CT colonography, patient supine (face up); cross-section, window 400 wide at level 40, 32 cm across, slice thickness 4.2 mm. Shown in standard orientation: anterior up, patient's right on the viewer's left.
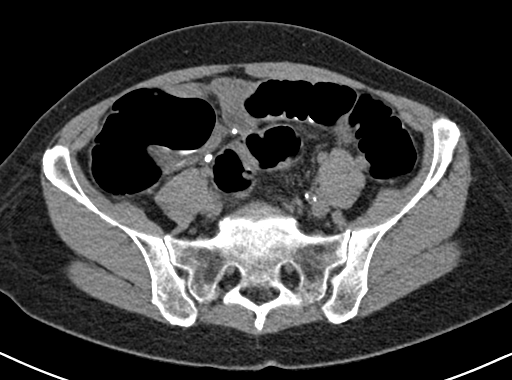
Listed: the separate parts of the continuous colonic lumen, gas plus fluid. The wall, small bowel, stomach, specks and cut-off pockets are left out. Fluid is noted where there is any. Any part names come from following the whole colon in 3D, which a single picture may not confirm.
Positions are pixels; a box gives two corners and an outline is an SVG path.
The slice lies about 4 cm below the iliac crests. Colon lumen: 5 pieces.
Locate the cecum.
On the patient's right, outline M139 90L146 91L151 98L167 95L202 101L213 113V124L206 138L190 152L162 143H145L142 153L157 170L156 178L136 195L125 197L98 181L93 150L103 146L98 137L108 119L122 112L121 107L114 108L115 103Z, 3.2 cm wide, a trace of fluid.
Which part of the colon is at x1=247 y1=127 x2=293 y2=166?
Sigmoid colon, 1.6 cm wide.
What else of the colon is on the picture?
Sigmoid colon, near the midline, x1=215 y1=150 x2=245 y2=190, 1.5 cm wide.
Sigmoid colon, on the patient's left, x1=247 y1=81 x2=354 y2=121, 2.3 cm wide.
Junction of the sigmoid and descending colon, on the patient's left, outline M363 97L387 108L389 112L386 118L397 119L399 130L406 133L414 152V160L407 170L385 176L374 174L373 163L367 158L371 149H362L359 144L365 137L357 134L362 121L352 118Z, 2.6 cm wide.
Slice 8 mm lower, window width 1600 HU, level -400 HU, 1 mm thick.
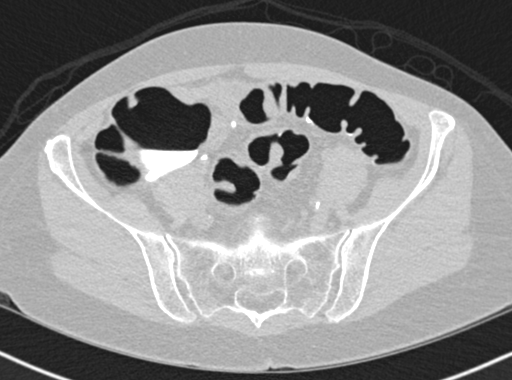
7 separate pieces of colon lumen.
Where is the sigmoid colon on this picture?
Near the midline, outline M222 159H229L239 168H247L255 174L259 183L258 187L252 191L253 196L250 199L237 203L227 202L217 198L215 195L216 191L233 194L237 189L235 184L228 179H214L213 175L216 166Z, 1.4 cm wide; near the midline, x1=240 y1=89 x2=265 y2=122, 1.3 cm wide; near the midline, outline M286 131H290L297 136H303L307 140L308 146L305 152L291 161L289 165L294 166L280 179L274 176L272 171L283 165L284 149L282 145L277 140H272L268 147L267 161L263 164H259L250 156L249 145L261 137L276 135L279 138Z, 1.4 cm wide; sigmoid colon near the descending colon, on the patient's left, outline M301 83L311 89L320 83L350 88L353 91L347 103L350 107L363 92L373 94L391 110L403 132L401 141L408 142L407 149L398 160L376 162L379 156L367 154L363 150L366 142L355 139L363 131L360 126L347 131L348 121L342 118L340 129L330 131L310 117L309 105L301 116L296 113L294 104L288 110V86L295 88Z, 2.4 cm wide.
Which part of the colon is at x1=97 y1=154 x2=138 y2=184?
Cecum, 1.4 cm wide.
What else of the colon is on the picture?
Cecum, on the patient's right, x1=95 y1=126 x2=123 y2=151, 1.3 cm wide.
Cecum, on the patient's right, outline M153 87L164 89L187 106L202 104L209 112V124L205 138L189 162L149 181L141 159L143 146L120 128L112 112L123 98L126 107L132 109L139 102L135 94Z, 3.9 cm wide, 20% of it is fluid, tagged bright, near 920 HU, up to 22 mm deep, fluid at x1=140 y1=147 x2=199 y2=181.
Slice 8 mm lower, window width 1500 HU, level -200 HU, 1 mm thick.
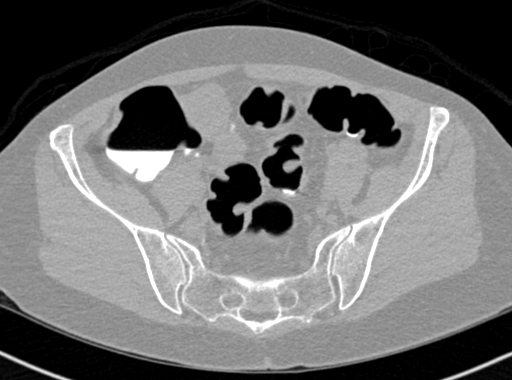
6 separate pieces of colon lumen.
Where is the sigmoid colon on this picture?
Near the midline, outline M239 164H247L254 169L259 178L260 193L249 201L239 200L232 206L231 212L234 216L242 214V223L238 231L227 233L223 229V224L213 218L207 202L217 197L211 187L213 180L227 182L230 176L226 170Z, 1.9 cm wide; near the midline, x1=241 y1=88 x2=283 y2=126, 1.7 cm wide; near the midline, x1=249 y1=202 x2=291 y2=233, 1.8 cm wide; near the midline, outline M290 135H296L301 139L300 143L293 144L290 147L297 158L284 160L281 164V168L285 173L290 174L300 167L301 172L298 185L295 188L274 186L263 170V162L273 156L280 148V145L275 144Z, 1.2 cm wide.
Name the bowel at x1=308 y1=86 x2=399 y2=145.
Junction of the sigmoid and descending colon, 2.2 cm wide.
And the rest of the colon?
Cecum, on the patient's right, outline M155 86L169 89L187 126L199 135L200 141L186 154L187 142L181 140L173 148L168 163L151 180L142 181L109 158L106 149L124 116L121 103L133 93Z, 3.9 cm wide, 25% of it is fluid, tagged (940 HU), up to 22 mm deep, fluid at x1=106 y1=146 x2=173 y2=181.